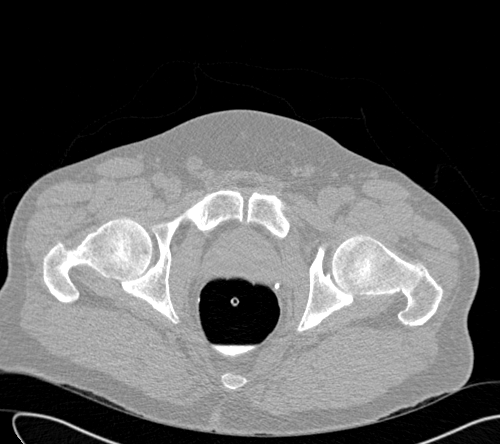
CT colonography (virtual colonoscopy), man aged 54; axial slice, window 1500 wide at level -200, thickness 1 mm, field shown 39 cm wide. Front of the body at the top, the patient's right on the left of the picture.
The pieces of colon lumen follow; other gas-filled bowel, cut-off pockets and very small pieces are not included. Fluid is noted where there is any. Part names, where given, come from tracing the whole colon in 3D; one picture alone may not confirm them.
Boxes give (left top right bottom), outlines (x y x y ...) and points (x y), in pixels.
The fluid lies against the back wall of the bowel, so the patient is supine.
Height: about 16 cm below the top of the iliac crests. One piece of colon lumen.
Rectum, near the midline, at (199 279 279 355): 5.4 cm wide, fluid fills about 10%, contrast-tagged, about 870 HU, up to 10 mm deep, fluid at (212 343 255 355).